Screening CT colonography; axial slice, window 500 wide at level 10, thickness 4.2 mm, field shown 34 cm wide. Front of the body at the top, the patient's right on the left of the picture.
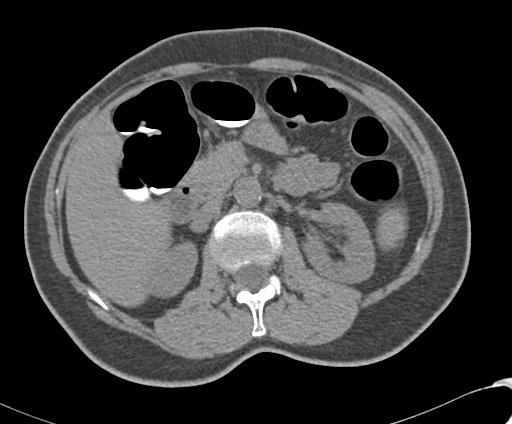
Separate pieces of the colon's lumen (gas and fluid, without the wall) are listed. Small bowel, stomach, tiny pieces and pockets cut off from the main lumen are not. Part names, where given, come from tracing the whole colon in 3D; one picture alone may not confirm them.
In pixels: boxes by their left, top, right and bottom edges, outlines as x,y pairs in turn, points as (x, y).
The fluid lies against the back wall of the bowel, so the patient is supine (face up).
Level: about 7 cm above the top of the iliac crests. 6 separate pieces of colon lumen.
| Part | Side | Place | Width | Content |
| --- | --- | --- | --- | --- |
| hepatic flexure | on the patient's right | outline (169,81,179,87,183,111,194,122,197,149,169,190,156,193,148,189,143,196,134,197,126,191,125,174,134,178,140,188,149,184,127,168,126,143,137,134,149,139,164,132,149,126,142,117,133,129,121,130,115,123,115,114,147,89) | 3.3 cm | 5% of it is fluid, contrast-tagged, about 700 HU, up to 8 mm deep, fluid at (l=126, t=186, r=170, b=197) |
| transverse colon | near the midline | (l=194, t=83, r=253, b=119) | 2.3 cm | gas only |
| transverse colon | near the midline | (l=218, t=121, r=246, b=126) | 0.4 cm | filled with fluid, tagged bright, near 1160 HU |
| transverse colon | on the patient's left | (l=267, t=76, r=345, b=120) | 2.2 cm | gas only |
| transverse colon | on the patient's left | (l=353, t=118, r=386, b=154) | 2.1 cm | gas only |
| descending colon near the left colic (splenic) flexure | on the patient's left | (l=355, t=162, r=396, b=196) | 1.9 cm | gas only |
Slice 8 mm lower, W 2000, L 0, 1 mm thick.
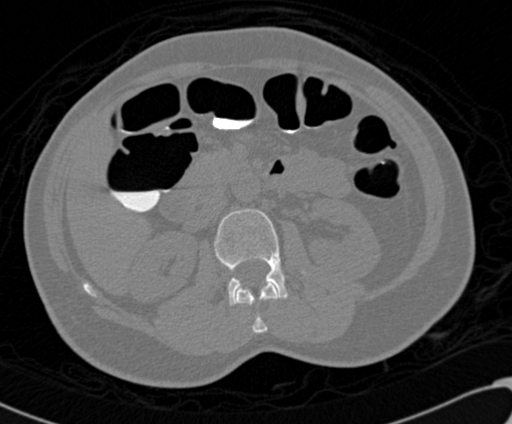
9 separate pieces of colon lumen.
| Part | Side | Place | Width | Content |
| --- | --- | --- | --- | --- |
| ascending colon near the hepatic flexure | on the patient's right | (l=108, t=133, r=197, b=211) | 3.6 cm | fluid fills about 20%, tagged (820 HU), up to 16 mm deep, fluid at (l=111, t=188, r=167, b=211) |
| transverse colon running into the hepatic flexure | on the patient's right | (l=122, t=84, r=178, b=130) | 2.1 cm | gas only |
| hepatic flexure | on the patient's right | (l=170, t=119, r=190, b=128) | 0.6 cm | no fluid |
| transverse colon | near the midline | (l=187, t=78, r=254, b=118) | 2.2 cm | no fluid |
| transverse colon | near the midline | (l=213, t=117, r=252, b=129) | 0.7 cm | filled with fluid, contrast-tagged, about 2120 HU |
| transverse colon | near the midline | (l=263, t=74, r=298, b=128) | 2.0 cm | gas, with bright residue at its wall |
| transverse colon | on the patient's left | (l=304, t=77, r=351, b=125) | 1.9 cm | gas only |
| transverse colon | on the patient's left | (l=355, t=116, r=395, b=152) | 2.0 cm | gas only |
| descending colon near the left colic (splenic) flexure | on the patient's left | (l=355, t=162, r=398, b=197) | 1.8 cm | gas only |
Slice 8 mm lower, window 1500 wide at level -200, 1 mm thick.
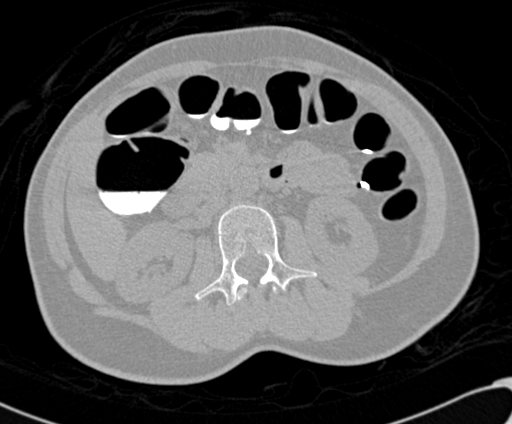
The open lumen of the colon shows in 11 places.
| Part | Side | Place | Width | Content |
| --- | --- | --- | --- | --- |
| ascending colon near the hepatic flexure | on the patient's right | (l=97, t=137, r=188, b=214) | 4.1 cm | fluid fills about 25%, tagged (800 HU), up to 18 mm deep, fluid at (l=100, t=188, r=166, b=214) |
| transverse colon running into the hepatic flexure | on the patient's right | outline (149,88,156,89,167,101,169,106,167,112,153,123,136,131,109,132,106,126,108,116,126,100) | 2.2 cm | gas-filled, no fluid |
| transverse colon | on the patient's right | (l=179, t=76, r=217, b=113) | 2.2 cm | no fluid |
| transverse colon | near the midline | (l=211, t=114, r=228, b=129) | 0.8 cm | fluid-filled, almost no gas, tagged bright, near 2110 HU |
| transverse colon | near the midline | (l=217, t=88, r=260, b=118) | 1.7 cm | filled with gas |
| transverse colon | near the midline | (l=234, t=119, r=259, b=133) | 0.6 cm | filled with fluid, tagged bright, near 1050 HU |
| transverse colon | near the midline | (l=266, t=72, r=308, b=129) | 2.0 cm | gas, with bright residue at its wall |
| transverse colon | on the patient's left | (l=320, t=80, r=356, b=121) | 1.9 cm | gas-filled, no fluid |
| transverse colon | on the patient's left | (l=354, t=113, r=389, b=150) | 2.1 cm | gas, with bright residue at its wall |
| descending colon | on the patient's left | (l=362, t=152, r=404, b=190) | 2.1 cm | gas, with bright residue at its wall |
| junction of the sigmoid and descending colon | on the patient's left | (l=383, t=190, r=415, b=219) | 1.5 cm | no fluid |